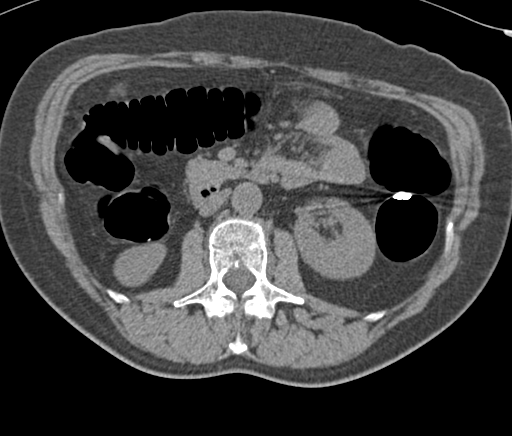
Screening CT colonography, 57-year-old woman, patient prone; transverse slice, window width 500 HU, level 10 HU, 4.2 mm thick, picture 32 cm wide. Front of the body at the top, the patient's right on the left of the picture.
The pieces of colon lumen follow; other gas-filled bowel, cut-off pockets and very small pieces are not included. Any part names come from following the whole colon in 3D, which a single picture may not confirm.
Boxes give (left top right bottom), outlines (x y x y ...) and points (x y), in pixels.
The slice lies about 8 cm above the iliac crests. The open lumen of the colon shows in 5 places.
1. Transverse colon near the right colic (hepatic) flexure, on the patient's right: outline (197 88 207 103 209 93 218 91 223 105 225 91 240 93 241 134 231 136 226 126 220 139 212 129 212 143 202 145 195 135 191 151 180 150 174 135 161 153 152 138 144 149 139 138 133 146 126 135 123 144 96 132 90 137 95 144 132 166 129 182 111 189 90 178 77 180 69 171 66 156 76 150 91 110 114 103 118 112 120 104 131 112 133 101 142 109 143 99 157 103 160 97 168 111 171 92 182 90 188 99); 2.4 cm wide; gas only.
2. Ascending colon near the right colic (hepatic) flexure, on the patient's right: (106 194 166 239); 2.7 cm wide; gas only.
3. Transverse colon near the left colic (splenic) flexure, on the patient's left: (371 129 437 191); 2.8 cm wide; gas-filled, no fluid.
4. Descending colon, on the patient's left: (377 196 436 259); 3.4 cm wide; gas-filled; some tagged residue lies along the wall.
5. Transverse colon, on the patient's left: (432 163 448 192); 0.7 cm wide; gas only.
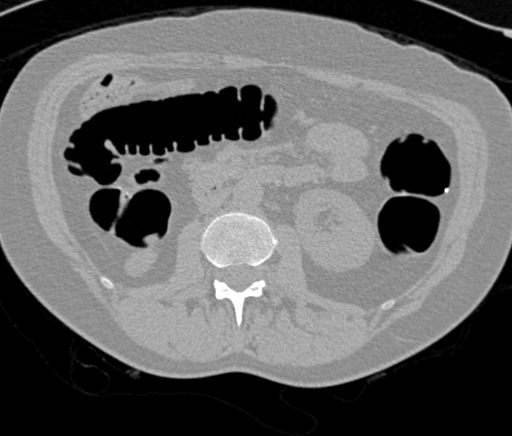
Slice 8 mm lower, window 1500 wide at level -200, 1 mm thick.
Colon lumen: 5 pieces.
1. Transverse colon, on the patient's right: outline (250 85 260 91 261 112 266 96 275 103 269 125 261 119 254 139 244 138 239 126 236 139 222 132 216 140 210 133 207 143 194 139 191 150 178 150 173 140 172 150 165 146 157 154 149 143 142 154 138 144 131 153 125 143 121 153 105 138 103 146 115 156 109 163 120 166 114 180 102 184 69 169 83 170 65 156 75 147 71 136 102 111 218 94 229 87 240 102 242 88); 2.9 cm wide; no fluid.
2. Ascending colon near the cecum, on the patient's right: (90 189 119 230); 1.7 cm wide; gas-filled, no fluid.
3. Ascending colon, on the patient's right: (116 190 170 246); 2.6 cm wide; filled with gas.
4. Descending colon, on the patient's left: (378 197 438 252); 3.0 cm wide; gas-filled, no fluid.
5. Transverse colon near the left colic (splenic) flexure, on the patient's left: (381 134 449 195); 3.1 cm wide; filled with gas.
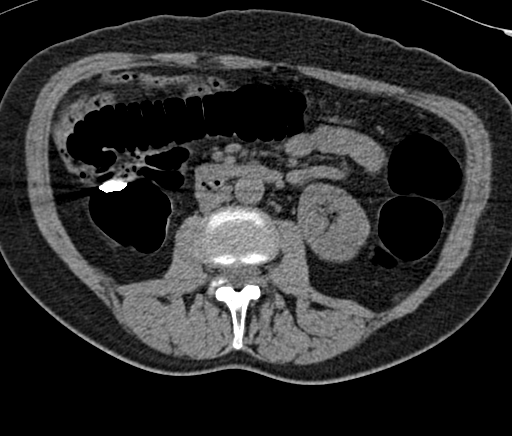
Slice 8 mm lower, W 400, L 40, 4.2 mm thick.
The open lumen of the colon shows in 5 places.
1. Transverse colon, on the patient's right: outline (195 98 199 100 202 123 202 133 198 136 192 134 183 140 172 136 161 143 135 143 131 148 124 144 120 150 103 144 99 152 111 153 114 159 98 164 70 152 69 138 72 136 82 143 75 129 80 122 88 128 86 118 91 113 99 114 110 107 116 114 117 106 122 105 131 122 129 106 136 104 145 129 142 105 148 102 154 110 159 102 169 127 165 102 181 101 188 117 188 100); 2.0 cm wide; filled with gas.
2. Ascending colon near the cecum, on the patient's right: (91 182 169 251); 3.4 cm wide; 5% of it is fluid, tagged bright, near 3060 HU, up to 7 mm deep, fluid at (100 182 125 192).
3. Transverse colon, near the midline: (204 86 302 139); 2.5 cm wide; gas-filled, no fluid.
4. Descending colon, on the patient's left: (380 198 441 258); 3.5 cm wide; gas-filled, no fluid.
5. Transverse colon, on the patient's left: (389 136 458 197); 2.7 cm wide; gas-filled, no fluid.